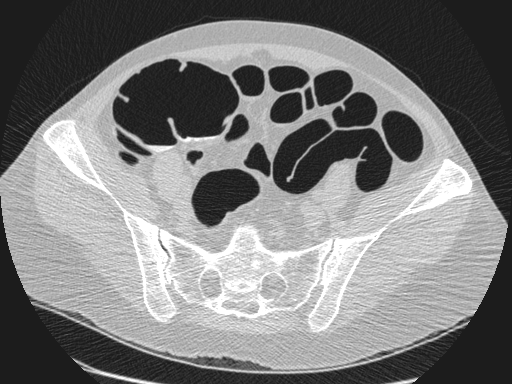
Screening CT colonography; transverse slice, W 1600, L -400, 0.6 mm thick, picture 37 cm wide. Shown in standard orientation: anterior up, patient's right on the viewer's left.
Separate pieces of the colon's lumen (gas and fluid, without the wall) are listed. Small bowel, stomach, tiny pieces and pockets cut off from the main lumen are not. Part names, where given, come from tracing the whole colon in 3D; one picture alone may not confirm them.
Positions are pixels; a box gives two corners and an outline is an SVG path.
Patient supine (lying on the back): fluid settles along the back wall.
Height: about 5 cm below the iliac crests. Colon lumen: 5 pieces.
1. Cecum near the ascending colon, on the patient's right: x1=113 y1=59 x2=238 y2=151; 4.6 cm wide; 5% of it is fluid, contrast-tagged, about 290 HU, up to 5 mm deep, fluid at x1=182 y1=135 x2=216 y2=141 and x1=148 y1=144 x2=173 y2=151.
2. Cecum-ascending junction, on the patient's right: x1=118 y1=131 x2=150 y2=154; 0.6 cm wide; gas-filled, no fluid.
3. Cecum-ascending junction, on the patient's right: x1=120 y1=153 x2=136 y2=163; 0.5 cm wide; no fluid.
4. Sigmoid colon, near the midline: x1=192 y1=169 x2=258 y2=225; 3.0 cm wide; gas-filled, no fluid.
5. Sigmoid colon near the descending colon, on the patient's left: x1=382 y1=111 x2=422 y2=161; 2.5 cm wide; no fluid.